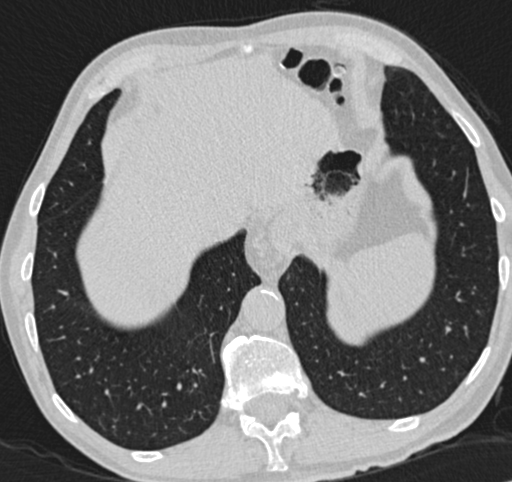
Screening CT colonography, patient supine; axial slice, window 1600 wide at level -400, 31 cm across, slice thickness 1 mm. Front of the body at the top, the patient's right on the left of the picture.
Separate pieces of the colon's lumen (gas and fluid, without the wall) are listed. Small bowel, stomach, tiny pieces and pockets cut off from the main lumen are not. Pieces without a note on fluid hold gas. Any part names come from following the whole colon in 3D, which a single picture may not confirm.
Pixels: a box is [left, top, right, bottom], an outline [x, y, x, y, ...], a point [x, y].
Level: about 13 cm above the iliac crests. 2 separate pieces of colon lumen.
| Part | Side | Place | Width |
| --- | --- | --- | --- |
| transverse colon | near the midline | [283, 49, 301, 67] | 0.8 cm |
| transverse colon | on the patient's left | [299, 60, 329, 87] | 1.5 cm |